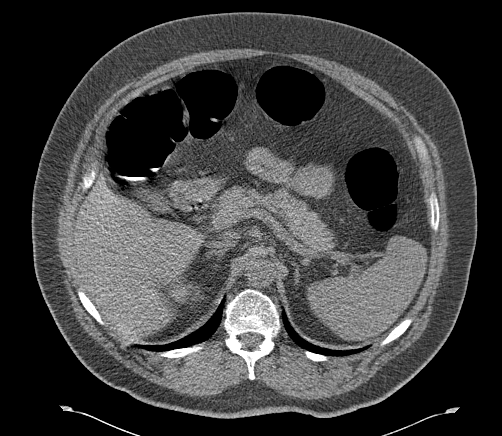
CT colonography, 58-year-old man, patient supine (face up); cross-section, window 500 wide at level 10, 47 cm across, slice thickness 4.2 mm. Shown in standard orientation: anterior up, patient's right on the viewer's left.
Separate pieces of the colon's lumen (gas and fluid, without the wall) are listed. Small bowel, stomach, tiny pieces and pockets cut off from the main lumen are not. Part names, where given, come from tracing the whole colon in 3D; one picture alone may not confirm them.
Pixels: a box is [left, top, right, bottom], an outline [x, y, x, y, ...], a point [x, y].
Level: about 16 cm above the top of the iliac crests. Colon lumen: 5 pieces.
1. Hepatic flexure running into the ascending colon, on the patient's right: [108, 91, 184, 175]; 4.6 cm wide; gas-filled; some tagged residue lies along the wall.
2. Transverse colon, on the patient's right: outline [204, 71, 216, 71, 227, 76, 232, 83, 235, 97, 230, 110, 223, 117, 204, 115, 209, 122, 215, 123, 216, 129, 208, 136, 199, 137, 192, 133, 192, 110, 177, 88, 190, 74]; 4.2 cm wide; gas-filled, no fluid.
3. Transverse colon, on the patient's left: [258, 67, 322, 124]; 5.0 cm wide; gas only.
4. Descending colon, on the patient's left: [347, 149, 396, 209]; 4.5 cm wide; gas only.
5. Descending colon, on the patient's left: [371, 206, 394, 227]; 1.7 cm wide; gas-filled, no fluid.